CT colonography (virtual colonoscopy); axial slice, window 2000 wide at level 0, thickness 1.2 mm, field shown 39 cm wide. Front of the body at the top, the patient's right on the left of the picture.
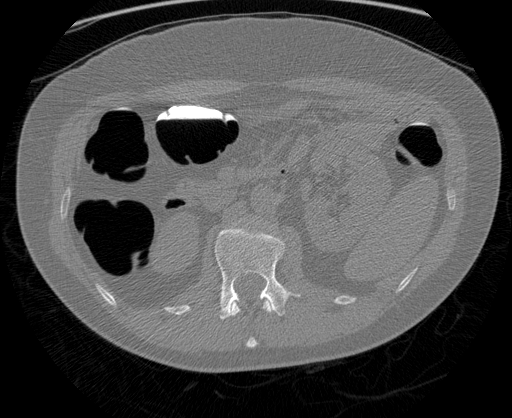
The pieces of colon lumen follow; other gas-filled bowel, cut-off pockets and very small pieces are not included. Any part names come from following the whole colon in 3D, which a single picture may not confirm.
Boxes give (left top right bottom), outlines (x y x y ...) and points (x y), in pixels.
Patient prone (face down): fluid settles along the front wall.
Level: about 11 cm above the iliac crests. Colon lumen: 4 pieces.
1. Colonic loop, on the patient's right: (74 200 153 275); 4.0 cm wide; no fluid.
2. Colonic loop, on the patient's right: (85 107 147 181); 3.8 cm wide; a little fluid, contrast-tagged, about 390 HU, up to 4 mm deep, fluid at (120 107 129 111).
3. Colonic loop, on the patient's right: (156 105 237 163); 3.8 cm wide; about 25% fluid, tagged bright, near 1380 HU, up to 14 mm deep, fluid at (158 105 235 122).
4. Colonic loop, on the patient's left: (399 126 441 165); 2.2 cm wide; gas-filled; some tagged residue lies along the wall.
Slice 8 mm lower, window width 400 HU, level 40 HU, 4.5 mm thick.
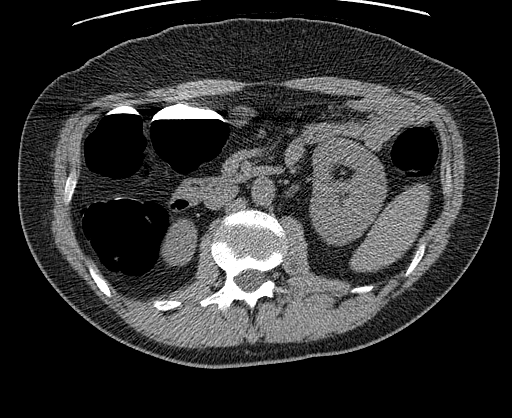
7 separate pieces of colon lumen.
1. Colonic loop, on the patient's right: outline (96 204 99 204 100 206 88 235 86 233 83 220 89 208); 0.8 cm wide; gas only.
2. Colonic loop, on the patient's right: (86 107 144 176); 3.3 cm wide; fluid fills about 5%, tagged bright, near 870 HU, up to 8 mm deep, fluid at (107 107 137 116).
3. Colonic loop, on the patient's right: (92 200 158 273); 3.6 cm wide; gas only.
4. Colonic loop, on the patient's right: (102 257 117 269); 0.5 cm wide; gas-filled, no fluid.
5. Colonic loop, on the patient's right: outline (148 204 156 205 161 208 164 212 165 222 161 233 147 212 146 205); 1.1 cm wide; no fluid.
6. Colonic loop, on the patient's right: (151 105 225 171); 4.1 cm wide; 20% of it is fluid, contrast-tagged, about 1280 HU, up to 14 mm deep, fluid at (154 105 222 122).
7. Colonic loop, on the patient's left: (392 128 437 167); 2.9 cm wide; no fluid.
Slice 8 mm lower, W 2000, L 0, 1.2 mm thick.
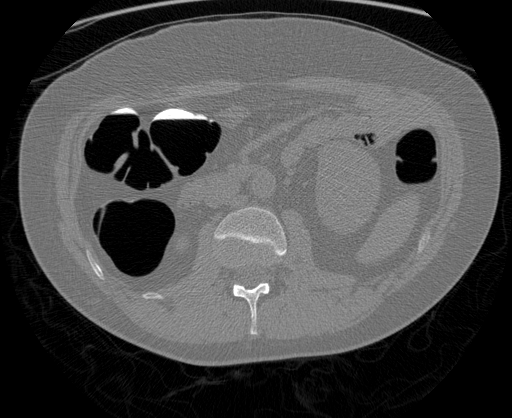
The open lumen of the colon shows in 4 places.
1. Colonic loop, on the patient's right: outline (125 107 132 109 138 119 138 125 130 132 132 146 135 149 139 147 138 136 142 130 148 138 149 150 157 153 171 174 170 179 156 187 150 187 148 181 142 189 126 183 130 165 121 180 117 179 115 175 129 157 128 151 117 157 110 171 99 171 87 163 87 141 92 142 95 132 110 112); 2.7 cm wide; fluid fills about 5%, tagged (910 HU), up to 7 mm deep, fluid at (109 107 135 115).
2. Colonic loop, on the patient's right: (99 200 174 275); 4.9 cm wide; filled with gas.
3. Colonic loop, on the patient's right: (150 109 220 175); 3.8 cm wide; fluid fills about 15%, tagged (1190 HU), up to 12 mm deep, fluid at (154 109 214 124).
4. Colonic loop, on the patient's left: (396 130 435 182); 2.6 cm wide; gas-filled, no fluid.